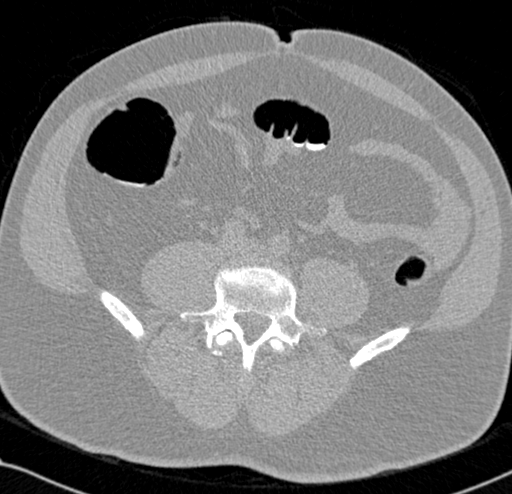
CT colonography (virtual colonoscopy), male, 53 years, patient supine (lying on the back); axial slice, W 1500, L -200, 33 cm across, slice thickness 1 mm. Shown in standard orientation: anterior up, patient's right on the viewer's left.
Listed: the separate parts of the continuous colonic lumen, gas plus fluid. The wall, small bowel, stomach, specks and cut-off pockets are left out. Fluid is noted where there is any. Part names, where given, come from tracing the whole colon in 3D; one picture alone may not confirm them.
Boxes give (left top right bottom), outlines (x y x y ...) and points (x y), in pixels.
The slice lies at the top of the iliac crests. The open lumen of the colon shows in 3 places.
Ascending colon, on the patient's right, at (87 98 174 187): 4.5 cm wide, under 5% fluid, tagged (260 HU), up to 6 mm deep, fluid at (120 179 145 187). Transverse colon, on the patient's left, at outline (274 100 294 102 323 116 328 129 328 138 324 146 318 149 296 146 293 139 298 129 296 121 289 134 289 130 285 128 282 136 279 137 273 134 275 128 273 122 268 130 257 125 254 116 257 108): 2.0 cm wide, about 10% fluid, tagged (750 HU), up to 6 mm deep, fluid at (294 140 324 149). Junction of the sigmoid and descending colon, on the patient's left, at outline (414 259 423 262 421 274 418 277 406 276 403 279 405 282 404 284 398 282 396 280 396 274 400 267 406 262 408 263 410 260): 1.1 cm wide.
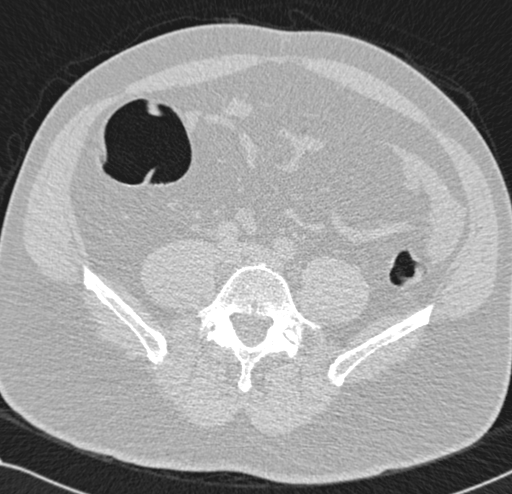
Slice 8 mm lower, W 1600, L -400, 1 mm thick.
The open lumen of the colon shows in 2 places.
Ascending colon near the cecum, on the patient's right, at (104 100 190 183): 3.8 cm wide. Junction of the sigmoid and descending colon, on the patient's left, at outline (402 252 406 252 410 260 413 262 413 273 411 276 399 275 398 278 400 280 400 283 394 283 391 279 390 273 396 265 395 263 397 257): 1.1 cm wide.
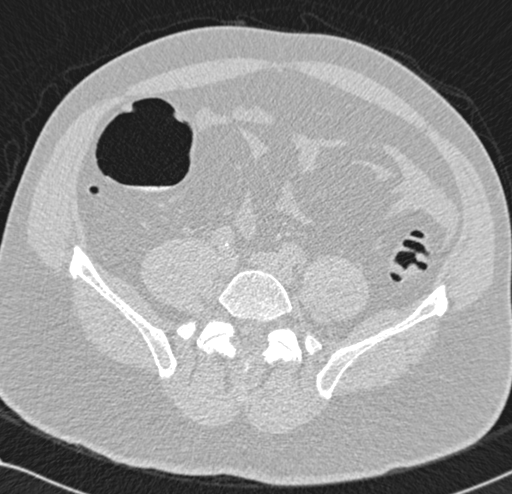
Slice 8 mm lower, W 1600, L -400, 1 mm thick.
Colon lumen: 3 pieces.
Upper cecum or lowest ascending colon, on the patient's right, at (96 99 191 190): 5.1 cm wide, under 5% fluid, tagged bright, near 220 HU, up to 4 mm deep, fluid at (130 185 171 190). Junction of the sigmoid and descending colon, on the patient's left, at (396 252 425 268): 0.8 cm wide. Junction of the sigmoid and descending colon, on the patient's left, at (404 240 424 252): 0.5 cm wide.